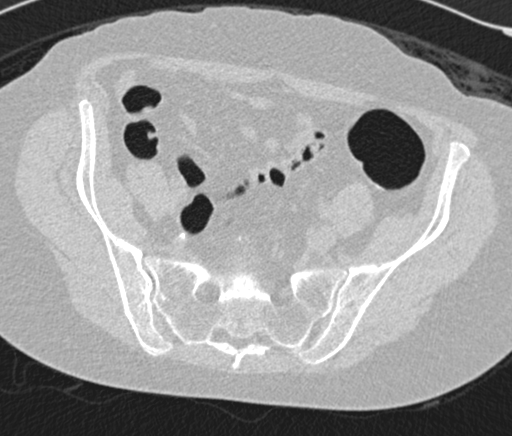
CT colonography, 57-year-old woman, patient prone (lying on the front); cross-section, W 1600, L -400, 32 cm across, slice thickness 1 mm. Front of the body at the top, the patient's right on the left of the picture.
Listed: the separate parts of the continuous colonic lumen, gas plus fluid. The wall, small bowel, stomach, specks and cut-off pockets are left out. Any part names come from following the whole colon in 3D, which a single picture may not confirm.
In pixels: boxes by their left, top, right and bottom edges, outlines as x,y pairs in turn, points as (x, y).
Height: about 6 cm below the top of the iliac crests. One piece of colon lumen.
1. Junction of the sigmoid and descending colon, on the patient's left: (l=348, t=110, r=424, b=187); 3.8 cm wide; filled with gas.